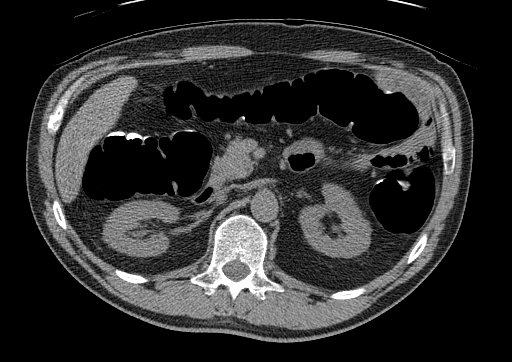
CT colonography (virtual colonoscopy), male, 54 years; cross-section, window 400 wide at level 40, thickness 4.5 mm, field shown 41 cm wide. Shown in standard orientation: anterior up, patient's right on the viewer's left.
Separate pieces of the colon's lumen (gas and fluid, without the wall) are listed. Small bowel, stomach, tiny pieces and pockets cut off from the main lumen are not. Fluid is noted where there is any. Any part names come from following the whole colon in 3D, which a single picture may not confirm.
Pixels: a box is [left, top, right, bottom], an outline [x, y, x, y, ...], a point [x, y].
The fluid lies against the front wall of the bowel, so the patient is prone (lying on the front).
Height: about 12 cm above the iliac crests. The open lumen of the colon shows in 3 places.
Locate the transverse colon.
Across the midline, outline [331, 70, 350, 73, 353, 80, 359, 75, 368, 78, 382, 96, 401, 95, 415, 111, 413, 130, 388, 141, 368, 140, 355, 134, 353, 119, 339, 124, 321, 112, 318, 102, 315, 112, 299, 122, 278, 120, 273, 112, 265, 121, 248, 120, 243, 113, 232, 119, 217, 114, 206, 118, 191, 101, 184, 116, 171, 102, 179, 86, 188, 85, 206, 100, 232, 102, 243, 96, 262, 97, 265, 89, 277, 85, 287, 84, 291, 89, 297, 80, 303, 85, 305, 77], 3.7 cm wide.
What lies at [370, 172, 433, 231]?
Descending colon, 3.2 cm wide.
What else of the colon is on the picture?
Hepatic flexure running into the ascending colon, on the patient's right, [83, 132, 210, 198], 3.9 cm wide, a little fluid, contrast-tagged, about 670 HU, up to 8 mm deep, fluid at [109, 132, 142, 141].